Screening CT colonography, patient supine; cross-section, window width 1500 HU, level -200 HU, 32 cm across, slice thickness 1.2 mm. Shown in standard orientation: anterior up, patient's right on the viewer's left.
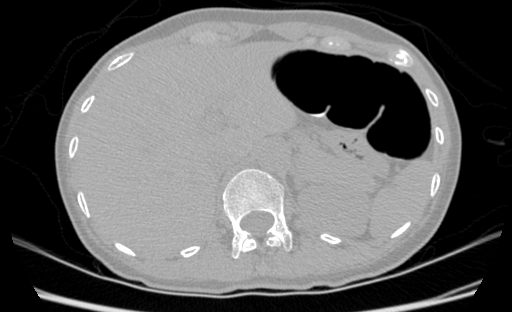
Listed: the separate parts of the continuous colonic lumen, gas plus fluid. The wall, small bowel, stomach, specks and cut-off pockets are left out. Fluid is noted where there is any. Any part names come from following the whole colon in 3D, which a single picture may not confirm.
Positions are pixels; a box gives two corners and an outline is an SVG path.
Level: about 13 cm above the top of the iliac crests. One piece of colon lumen.
1. Splenic flexure running into the transverse colon, on the patient's left: outline M298 51L359 56L407 74L421 93L429 118V139L424 150L404 158L377 150L369 142L367 133L382 116L383 103L360 128L333 122L327 116L330 104L320 112H308L296 105L278 87L273 67Z; 3.8 cm wide; gas, with bright residue at its wall.